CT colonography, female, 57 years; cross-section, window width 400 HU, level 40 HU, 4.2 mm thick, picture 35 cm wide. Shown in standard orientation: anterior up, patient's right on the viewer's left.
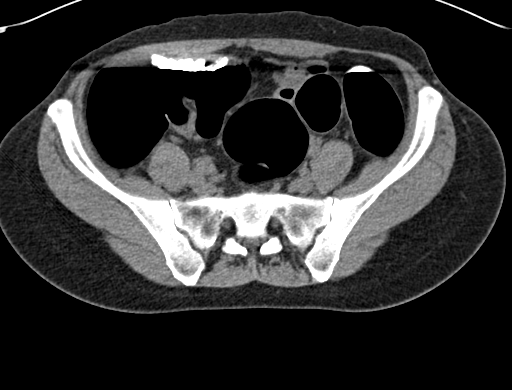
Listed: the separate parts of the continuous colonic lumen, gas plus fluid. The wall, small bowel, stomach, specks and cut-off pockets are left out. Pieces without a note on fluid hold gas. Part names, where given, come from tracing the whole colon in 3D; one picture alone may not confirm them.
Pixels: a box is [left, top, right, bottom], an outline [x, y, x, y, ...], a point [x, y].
Patient prone (lying on the front): fluid settles along the front wall.
The slice lies about 5 cm below the top of the iliac crests. The open lumen of the colon shows in 4 places.
1. Ascending colon near the cecum, on the patient's right: [89, 56, 247, 163]; 5.1 cm wide; fluid fills about 15%, tagged bright, near 600 HU, up to 12 mm deep, fluid at [106, 56, 247, 72].
2. Sigmoid colon near the rectum, near the midline: [225, 100, 307, 173]; 4.1 cm wide.
3. Sigmoid colon, on the patient's left: [296, 76, 338, 130]; 2.7 cm wide.
4. Junction of the sigmoid and descending colon, on the patient's left: [344, 67, 401, 152]; 3.3 cm wide; a little fluid, tagged bright, near 850 HU, up to 5 mm deep, fluid at [351, 67, 369, 73].
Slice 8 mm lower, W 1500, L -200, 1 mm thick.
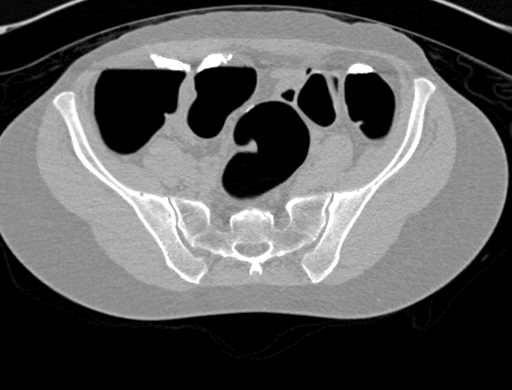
5 separate pieces of colon lumen.
1. Ascending colon near the cecum, on the patient's right: [95, 56, 187, 153]; 4.9 cm wide; about 10% fluid, contrast-tagged, about 760 HU, up to 11 mm deep, fluid at [112, 56, 187, 71].
2. Cecum, near the midline: [188, 54, 255, 137]; 3.8 cm wide; 15% of it is fluid, tagged (790 HU), up to 14 mm deep, fluid at [194, 54, 252, 73].
3. Sigmoid colon near the rectum, near the midline: [223, 102, 308, 197]; 3.5 cm wide.
4. Sigmoid colon, on the patient's left: [298, 74, 334, 125]; 2.1 cm wide.
5. Junction of the sigmoid and descending colon, on the patient's left: [345, 64, 394, 138]; 3.1 cm wide; 10% of it is fluid, contrast-tagged, about 1180 HU, up to 8 mm deep, fluid at [348, 64, 373, 74].
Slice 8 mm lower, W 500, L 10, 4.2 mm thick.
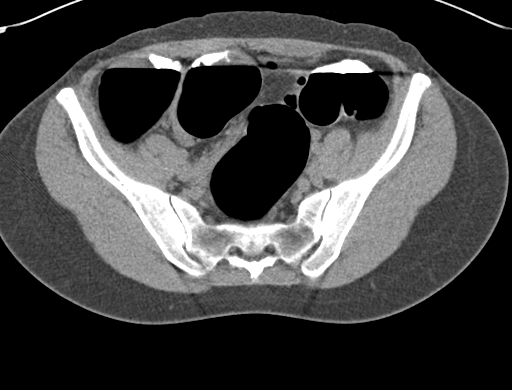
The open lumen of the colon shows in 4 places.
1. Ascending colon, on the patient's right: [101, 55, 180, 138]; 4.5 cm wide; about 15% fluid, tagged bright, near 240 HU, up to 12 mm deep, fluid at [114, 55, 180, 71].
2. Cecum, on the patient's right: [179, 50, 259, 136]; 4.3 cm wide; 15% of it is fluid, near 140 HU, up to 14 mm deep, fluid at [187, 50, 255, 70].
3. Upper rectum or lowest sigmoid colon, near the midline: [212, 106, 308, 215]; 4.5 cm wide.
4. Sigmoid colon near the descending colon, on the patient's left: [300, 60, 385, 124]; 2.7 cm wide; 15% of it is fluid, tagged bright, near 1040 HU, up to 10 mm deep, fluid at [313, 60, 372, 74].